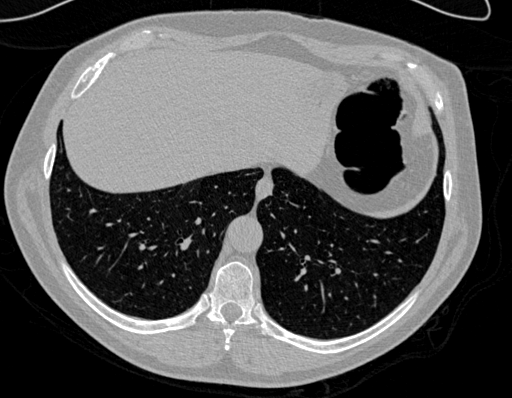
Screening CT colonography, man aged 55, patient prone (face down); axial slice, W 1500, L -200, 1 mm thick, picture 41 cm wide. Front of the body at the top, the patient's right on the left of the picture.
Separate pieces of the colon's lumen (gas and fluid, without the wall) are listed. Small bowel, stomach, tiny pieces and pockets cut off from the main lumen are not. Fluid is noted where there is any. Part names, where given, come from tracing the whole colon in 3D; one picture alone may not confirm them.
Positions are pixels; a box gives two corners and an outline is an SVG path.
Level: about 22 cm above the iliac crests. The open lumen of the colon shows in one place.
1. Descending colon running into the left colic (splenic) flexure, on the patient's left: x1=335 y1=78 x2=403 y2=193; 4.3 cm wide; a trace of fluid.